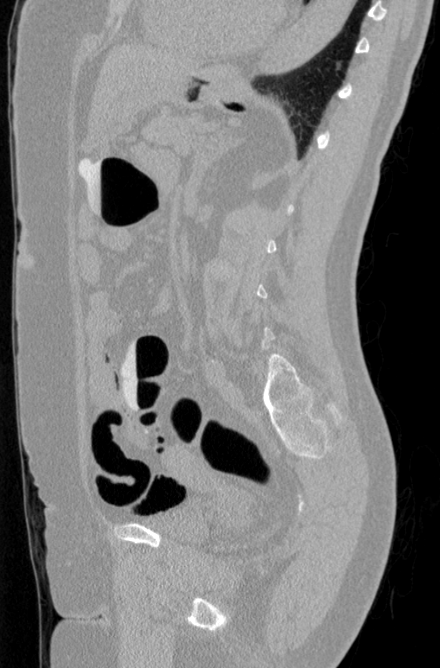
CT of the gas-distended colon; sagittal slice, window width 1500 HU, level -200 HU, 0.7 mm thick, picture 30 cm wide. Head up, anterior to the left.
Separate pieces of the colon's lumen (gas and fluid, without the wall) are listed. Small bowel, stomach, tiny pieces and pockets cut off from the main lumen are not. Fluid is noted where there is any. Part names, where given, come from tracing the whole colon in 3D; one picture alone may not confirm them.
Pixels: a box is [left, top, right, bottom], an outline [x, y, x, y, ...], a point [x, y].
Position: prone (face down), as the fluid layers on the anterior side.
The plane lies 3 cm left of the midline. The open lumen of the colon shows in 5 places.
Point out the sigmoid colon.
[121, 336, 167, 408], 2.5 cm wide, fluid fills about 40%, contrast-tagged, about 280 HU, up to 13 mm deep, fluid at [121, 343, 140, 408]; [141, 413, 154, 424], 0.7 cm wide; [172, 400, 200, 440], 1.8 cm wide; sigmoid colon near the rectum, outline [209, 422, 224, 430, 236, 432, 256, 448, 266, 467, 266, 476, 262, 481, 215, 468, 208, 461, 202, 449, 202, 439], 2.7 cm wide.
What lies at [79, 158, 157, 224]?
Transverse colon, 4.0 cm wide, about 25% fluid, tagged (250 HU), up to 16 mm deep, fluid at [79, 163, 102, 216].